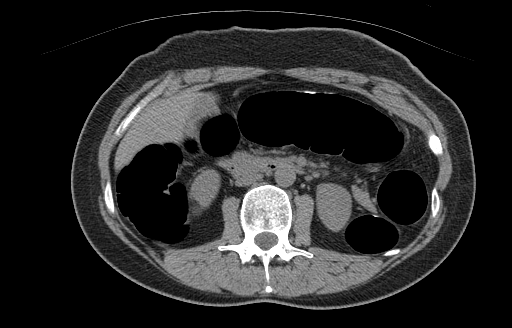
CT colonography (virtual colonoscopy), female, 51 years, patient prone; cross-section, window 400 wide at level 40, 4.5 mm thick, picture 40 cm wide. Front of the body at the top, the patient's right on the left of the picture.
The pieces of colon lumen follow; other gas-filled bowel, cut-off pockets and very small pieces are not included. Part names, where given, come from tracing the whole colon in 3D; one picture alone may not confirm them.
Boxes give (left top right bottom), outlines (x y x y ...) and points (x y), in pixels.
Height: about 10 cm above the iliac crests. The open lumen of the colon shows in 6 places.
Hepatic flexure, on the patient's right, at (117 146 185 233): 3.2 cm wide, filled with gas. Ascending colon near the hepatic flexure, on the patient's right, at (161 228 185 240): 0.6 cm wide, filled with gas. Transverse colon, on the patient's right, at (203 119 236 153): 2.4 cm wide, no fluid. Transverse colon, on the patient's left, at (238 92 401 161): 4.4 cm wide, gas only. Descending colon, on the patient's left, at (347 216 395 252): 2.8 cm wide, gas only. Transverse colon, on the patient's left, at (379 172 425 222): 3.6 cm wide, no fluid.